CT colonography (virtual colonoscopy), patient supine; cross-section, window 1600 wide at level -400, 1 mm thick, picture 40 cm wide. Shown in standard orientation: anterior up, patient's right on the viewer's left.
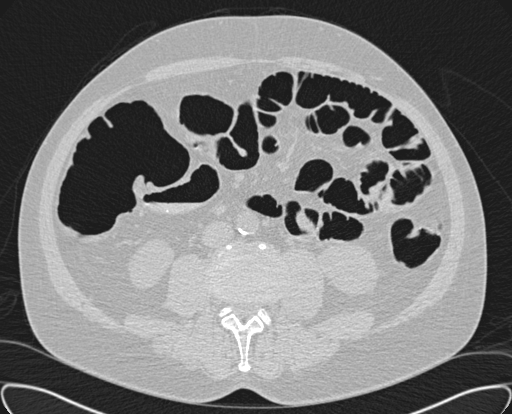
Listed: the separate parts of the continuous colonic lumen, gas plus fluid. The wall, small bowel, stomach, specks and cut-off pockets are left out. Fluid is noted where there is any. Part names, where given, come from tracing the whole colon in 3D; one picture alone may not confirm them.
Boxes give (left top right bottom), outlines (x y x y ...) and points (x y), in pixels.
Level: about 3 cm above the iliac crests. Colon lumen: 3 pieces.
Stretch from the ascending colon to the cecum, on the patient's right, at outline (135 101 151 107 166 133 186 150 187 167 179 178 159 186 151 180 145 182 145 176 138 174 131 184 135 200 131 210 118 213 108 229 83 234 66 225 58 213 61 187 74 165 77 145 91 138 88 128 95 119 101 117 112 128 106 112 119 103): 5.2 cm wide. Transverse colon, on the patient's right, at (180 95 232 134): 2.9 cm wide. Descending colon, on the patient's left, at outline (403 219 409 220 412 225 405 238 412 239 418 237 422 229 429 235 439 237 439 243 434 250 421 263 411 267 404 261 398 260 394 253 392 226 395 222): 2.1 cm wide.
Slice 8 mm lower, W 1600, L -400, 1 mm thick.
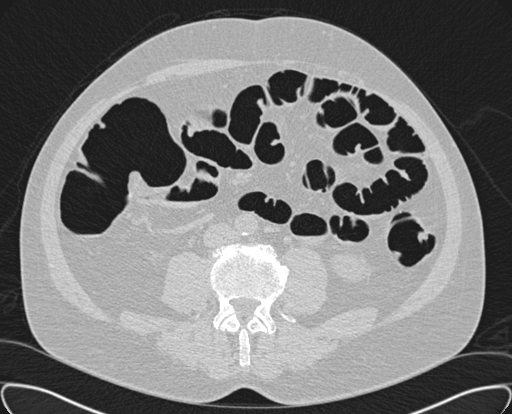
Colon lumen: 3 pieces.
Stretch from the ascending colon to the cecum, on the patient's right, at outline (130 98 145 99 159 109 169 136 183 153 183 170 173 182 158 186 149 185 138 170 131 170 125 204 108 226 97 233 75 232 61 217 66 178 75 171 99 184 104 182 98 173 77 163 89 167 82 150 89 132 95 125 104 129 102 117 114 105): 5.0 cm wide. Transverse colon, near the midline, at (213 111 225 126): 0.9 cm wide. Descending colon, on the patient's left, at outline (407 220 412 220 421 228 422 230 416 233 419 243 421 244 423 240 426 242 429 235 434 238 431 249 411 265 403 264 399 259 402 253 398 250 392 250 388 243 390 231 395 224): 2.1 cm wide.
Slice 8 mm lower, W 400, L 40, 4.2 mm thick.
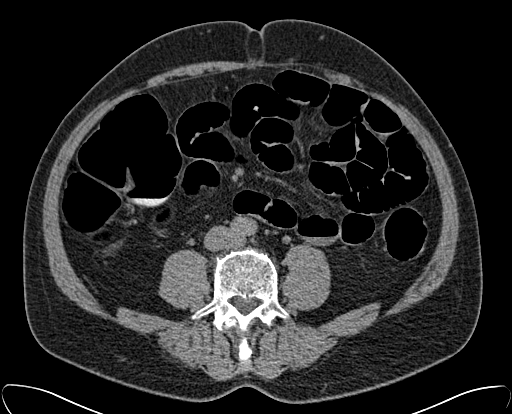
3 separate pieces of colon lumen.
Ascending colon, on the patient's right, at (64 174 118 228): 3.4 cm wide. Cecum near the ascending colon, on the patient's right, at outline (139 96 149 96 157 103 166 121 162 135 172 138 179 157 178 168 169 178 174 183 166 198 156 204 132 200 132 193 140 185 136 172 127 163 123 165 119 186 89 171 79 157 83 146 101 130 104 119 123 102): 4.7 cm wide, fluid fills about 5%, near 200 HU, up to 8 mm deep, fluid at (132 195 166 204). Descending colon, on the patient's left, at (386 210 425 258): 2.8 cm wide.